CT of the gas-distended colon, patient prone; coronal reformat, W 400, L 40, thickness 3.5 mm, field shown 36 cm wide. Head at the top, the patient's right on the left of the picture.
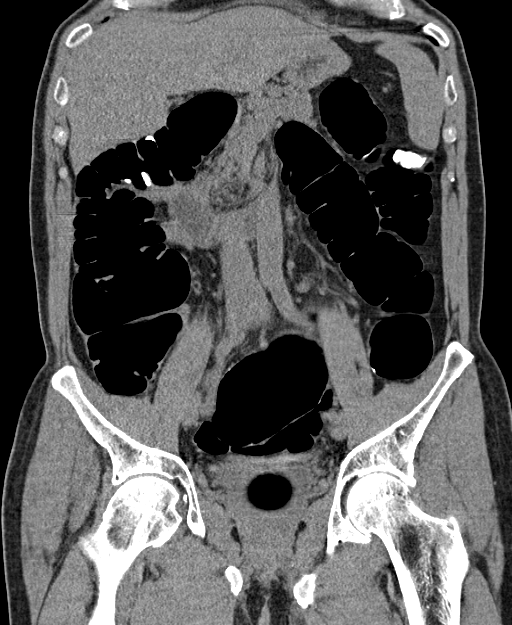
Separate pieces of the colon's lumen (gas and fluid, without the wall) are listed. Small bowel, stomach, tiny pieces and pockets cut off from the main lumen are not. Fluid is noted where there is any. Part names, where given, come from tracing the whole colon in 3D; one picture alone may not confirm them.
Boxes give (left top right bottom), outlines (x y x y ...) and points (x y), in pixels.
Colon lumen: 12 pieces.
Stretch from the right colic (hepatic) flexure to the cecum-ascending junction, on the patient's right, at outline (127 145 143 166 142 185 124 175 102 188 103 199 125 190 132 195 127 205 138 198 149 204 149 215 136 224 152 222 163 237 137 251 162 245 155 261 168 250 177 253 186 264 187 292 170 308 87 333 76 318 76 278 91 280 108 294 100 282 116 273 94 276 81 268 98 257 76 260 76 241 100 237 76 235 91 226 77 226 77 216 99 215 79 211 88 204 84 200 94 199 79 195 79 178 87 167 100 176 92 164 96 159 113 150 120 161 117 149): 3.9 cm wide, gas, with bright residue at its wall. Cecum, on the patient's right, at outline (170 314 178 316 179 325 153 364 150 376 136 368 131 371 132 376 144 380 144 387 132 393 106 388 96 370 102 361 99 356 91 356 89 340 106 331 146 324): 3.1 cm wide. Transverse colon running into the right colic (hepatic) flexure, on the patient's right, at outline (211 93 225 94 233 100 234 115 228 127 206 153 197 155 198 162 189 165 193 171 190 177 180 179 168 166 166 174 170 179 167 182 154 180 146 169 147 161 138 143 151 141 158 151 160 146 155 135 163 129 170 132 170 115 192 99 206 98 206 94): 3.5 cm wide, gas-filled; some tagged residue lies along the wall. Upper rectum or lowest sigmoid colon, near the midline, at (214 339 324 444): 5.2 cm wide. Rectum, near the midline, at (256 479 284 502): 1.4 cm wide. Sigmoid colon, on the patient's left, at outline (288 123 304 125 317 134 341 159 294 193 290 184 295 171 288 169 286 179 283 178 285 165 278 152 275 138): 3.0 cm wide. Transverse colon, on the patient's left, at (288 434 311 450): 1.1 cm wide. Sigmoid colon, on the patient's left, at outline (343 163 355 172 370 200 376 216 373 235 384 233 412 250 421 264 412 274 413 280 422 273 430 277 431 294 425 310 385 308 389 295 378 303 368 301 342 268 342 263 354 256 356 250 336 260 329 248 335 238 323 240 320 229 311 221 312 214 329 205 328 200 309 212 297 202 303 191): 4.1 cm wide. Descending colon running into the left colic (splenic) flexure, on the patient's left, at (320 81 385 157): 3.5 cm wide. Transverse colon, on the patient's left, at (368 170 431 243): 2.4 cm wide. Sigmoid-descending junction, on the patient's left, at (371 316 431 377): 3.9 cm wide. Descending colon, on the patient's left, at (391 150 424 166): 1.2 cm wide, filled with fluid, contrast-tagged, about 2250 HU.